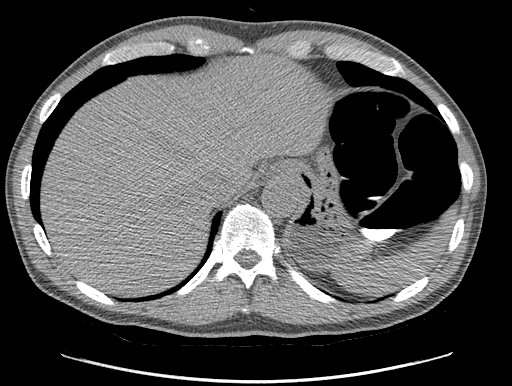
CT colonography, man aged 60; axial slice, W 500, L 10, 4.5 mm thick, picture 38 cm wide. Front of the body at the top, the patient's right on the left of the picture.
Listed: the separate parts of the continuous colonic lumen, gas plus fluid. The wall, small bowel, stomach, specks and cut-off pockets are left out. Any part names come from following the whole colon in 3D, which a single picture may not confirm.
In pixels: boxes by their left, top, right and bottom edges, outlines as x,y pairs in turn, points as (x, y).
Patient supine: fluid settles along the posterior wall.
Height: about 17 cm above the top of the iliac crests. 2 separate pieces of colon lumen.
1. Transverse colon, on the patient's left: (l=330, t=94, r=406, b=210); 3.8 cm wide; gas, with bright residue at its wall.
2. Left colic (splenic) flexure running into the transverse colon, on the patient's left: outline (420,116,433,118,449,133,456,150,458,192,436,215,374,240,363,231,364,219,404,182,416,180,413,176,417,170,404,164,399,140,409,123); 3.7 cm wide; 5% of it is fluid, tagged (830 HU), up to 11 mm deep, fluid at (l=363, t=226, r=405, b=240).
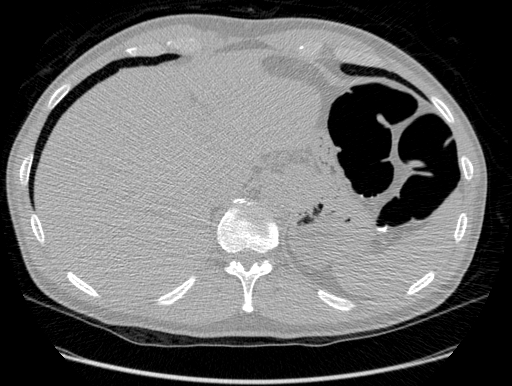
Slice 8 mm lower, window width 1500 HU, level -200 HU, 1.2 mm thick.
The open lumen of the colon shows in 2 places.
1. Transverse colon, on the patient's left: outline (375,83,410,95,416,108,394,123,380,112,375,115,376,121,390,132,388,156,379,161,390,163,392,178,381,192,365,196,354,189,339,162,342,148,334,143,328,120,337,98,351,94,352,87); 3.5 cm wide; gas only.
2. Left colic (splenic) flexure, on the patient's left: outline (427,114,437,116,449,128,451,134,442,147,454,141,459,178,429,214,423,218,411,216,392,229,380,231,377,221,381,219,381,210,393,198,401,197,407,180,414,175,434,176,429,170,414,169,426,167,423,160,403,161,398,151,404,130); 2.9 cm wide; under 5% fluid, tagged bright, near 410 HU, up to 6 mm deep, fluid at (l=377, t=224, r=393, b=231).
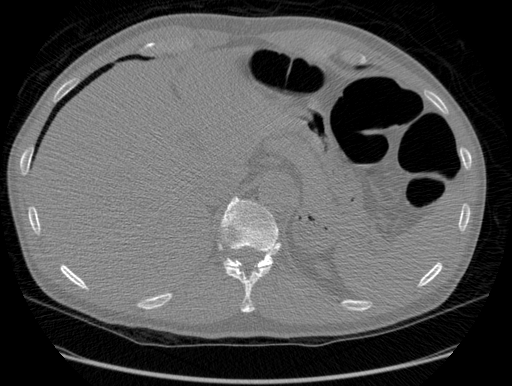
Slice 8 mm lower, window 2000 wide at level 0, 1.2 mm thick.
The open lumen of the colon shows in 4 places.
1. Transverse colon, on the patient's left: (l=251, t=50, r=322, b=92); 2.3 cm wide; gas-filled, no fluid.
2. Transverse colon, on the patient's left: outline (372,77,391,79,401,89,415,93,422,108,406,122,357,130,364,136,382,135,387,149,376,161,355,162,333,132,331,111,346,87); 3.6 cm wide; gas-filled, no fluid.
3. Descending colon running into the left colic (splenic) flexure, on the patient's left: (l=398, t=114, r=459, b=177); 3.8 cm wide; gas, with bright residue at its wall.
4. Left colic (splenic) flexure, on the patient's left: (l=406, t=178, r=443, b=206); 1.9 cm wide; gas-filled, no fluid.